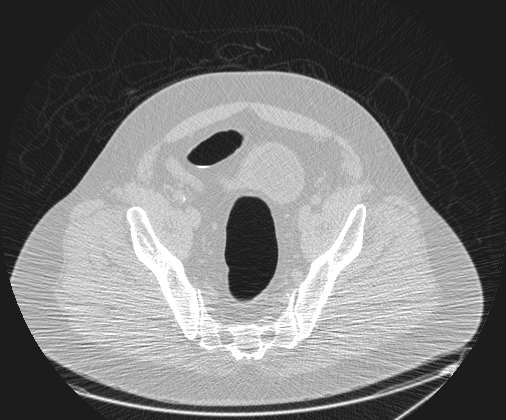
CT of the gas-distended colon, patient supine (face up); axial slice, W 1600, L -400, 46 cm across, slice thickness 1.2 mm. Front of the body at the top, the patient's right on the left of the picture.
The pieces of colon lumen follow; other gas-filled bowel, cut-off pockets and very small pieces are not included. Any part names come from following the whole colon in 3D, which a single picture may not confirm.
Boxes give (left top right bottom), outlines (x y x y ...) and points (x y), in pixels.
Height: about 9 cm below the top of the iliac crests. 2 separate pieces of colon lumen.
1. Sigmoid colon, on the patient's right: outline (228 131 238 133 241 136 241 141 240 144 225 157 208 164 207 167 204 168 197 167 196 164 188 158 189 154 202 142 217 133); 2.3 cm wide; filled with gas.
2. Rectum near the sigmoid colon, near the midline: (225 197 277 298); 4.8 cm wide; filled with gas.